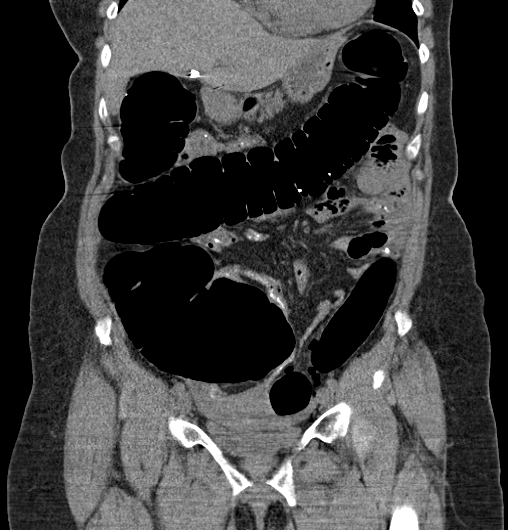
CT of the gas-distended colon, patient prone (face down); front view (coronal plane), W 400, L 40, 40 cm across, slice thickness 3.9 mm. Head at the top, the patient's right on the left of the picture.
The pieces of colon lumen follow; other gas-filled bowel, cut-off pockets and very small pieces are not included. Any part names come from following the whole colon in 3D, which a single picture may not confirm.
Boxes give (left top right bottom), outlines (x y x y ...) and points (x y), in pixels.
The open lumen of the colon shows in 7 places.
Transverse colon, across the midline, at outline (372 80 397 87 394 110 382 109 386 121 371 126 376 135 363 139 367 148 357 160 349 155 352 163 342 162 339 176 327 171 330 181 321 179 320 192 312 194 305 186 303 193 293 180 298 197 291 205 280 206 272 187 274 209 265 212 261 205 261 213 250 215 245 201 243 219 228 223 222 213 215 227 188 236 141 243 103 233 101 214 116 193 135 197 134 190 146 184 155 193 163 177 175 185 173 172 186 168 190 175 192 163 202 158 217 160 222 174 225 157 241 154 251 167 249 153 257 149 269 150 271 162 278 164 276 147 288 139 297 150 293 136 299 131 308 140 306 123 323 120 318 114 331 105 335 89 365 90 369 86 361 81): 4.2 cm wide, gas only. Cecum near the ascending colon, on the patient's right, at outline (168 244 175 245 176 253 193 247 210 259 211 274 188 297 189 305 203 291 209 294 218 280 254 288 281 312 289 326 293 338 289 354 262 376 235 381 192 378 164 369 148 358 142 352 145 346 137 347 134 343 138 337 129 336 123 321 129 316 120 315 116 305 141 287 143 277 139 276 114 298 110 291 113 283 106 281 105 274 108 266 121 256 148 253): 7.3 cm wide, gas-filled, no fluid. Transverse colon near the hepatic flexure, on the patient's right, at (121 73 194 179): 3.9 cm wide, filled with gas. Sigmoid colon, near the midline, at (271 373 309 413): 2.6 cm wide, gas only. Sigmoid colon, on the patient's left, at outline (385 262 391 266 392 282 379 316 362 341 341 362 326 369 318 367 310 345 315 341 314 348 320 346 325 329 365 274 375 265): 2.9 cm wide, filled with gas. Left colic (splenic) flexure, on the patient's left, at outline (374 31 391 37 398 45 401 58 388 61 363 62 360 67 367 72 350 67 343 56 347 44): 2.3 cm wide, filled with gas. Left colic (splenic) flexure, on the patient's left, at (386 64 405 79): 0.9 cm wide, no fluid.